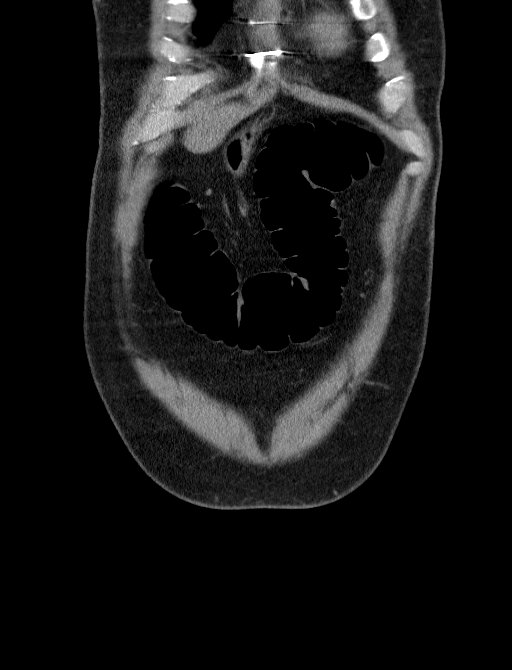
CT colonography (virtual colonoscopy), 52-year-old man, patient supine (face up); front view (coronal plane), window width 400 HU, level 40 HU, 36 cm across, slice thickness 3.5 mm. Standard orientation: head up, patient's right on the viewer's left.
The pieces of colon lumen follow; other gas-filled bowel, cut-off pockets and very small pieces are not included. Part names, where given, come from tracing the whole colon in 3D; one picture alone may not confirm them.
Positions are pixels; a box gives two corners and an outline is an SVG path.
2 separate pieces of colon lumen.
1. Transverse colon near the right colic (hepatic) flexure, on the patient's right: outline M175 188L186 195L184 201L157 215L194 206L201 226L186 237L194 238L207 231L215 244L204 258L211 259L219 252L231 265L236 284L227 295L229 299L236 295L233 343L201 331L188 321L184 312L167 299L155 276L156 259L148 249V215L163 191Z; 4.0 cm wide; no fluid.
2. Transverse colon, on the patient's left: outline M321 122L366 134L380 150L375 161L363 141L365 171L356 177L348 168V184L338 189L319 184L305 166L298 169L309 188L330 196L327 205L335 213L330 219L337 220L331 236L342 240L345 253L343 266L334 268L344 273L338 303L306 339L294 340L289 332L281 347L258 342L247 347L239 333L249 280L286 275L292 289L296 279L303 291L312 292L310 279L287 263L301 254L283 255L274 244L273 234L286 228H269L262 217V202L272 197L255 188L259 156L278 129L307 124L317 133Z; 3.9 cm wide; filled with gas.